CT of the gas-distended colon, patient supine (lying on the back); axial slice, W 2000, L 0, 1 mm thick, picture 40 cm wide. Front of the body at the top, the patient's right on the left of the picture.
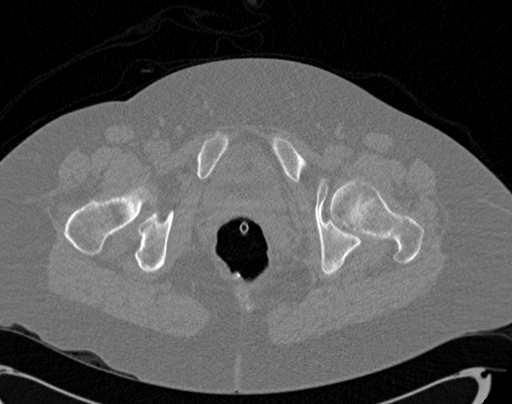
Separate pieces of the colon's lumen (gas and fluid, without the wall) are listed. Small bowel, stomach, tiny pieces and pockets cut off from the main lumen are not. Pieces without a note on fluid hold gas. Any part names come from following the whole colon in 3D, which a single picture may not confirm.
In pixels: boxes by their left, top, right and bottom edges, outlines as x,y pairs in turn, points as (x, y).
Level: about 16 cm below the top of the iliac crests. Colon lumen: one piece.
1. Rectum, near the midline: (l=217, t=218, r=267, b=278); 2.9 cm wide.